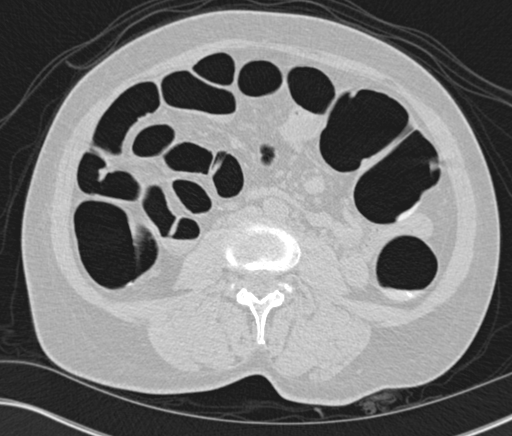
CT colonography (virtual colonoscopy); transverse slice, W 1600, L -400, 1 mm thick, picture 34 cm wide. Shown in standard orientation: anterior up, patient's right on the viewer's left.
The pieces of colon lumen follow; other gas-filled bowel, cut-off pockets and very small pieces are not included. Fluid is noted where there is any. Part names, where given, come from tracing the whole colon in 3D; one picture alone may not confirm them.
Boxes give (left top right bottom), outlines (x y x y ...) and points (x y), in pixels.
Patient supine (lying on the back): fluid settles along the posterior wall.
Level: about 4 cm above the iliac crests. The open lumen of the colon shows in 4 places.
1. Ascending colon, on the patient's right: (74 201 156 287); 3.5 cm wide.
2. Transverse colon, on the patient's left: (320 90 407 171); 4.0 cm wide.
3. Transverse colon, on the patient's left: outline (415 131 436 153 428 160 428 167 430 173 438 170 437 180 422 190 418 199 393 221 375 222 358 209 354 197 356 185 365 173); 3.5 cm wide; gas-filled; some tagged residue lies along the wall.
4. Descending colon, on the patient's left: (377 236 436 299); 3.7 cm wide; fluid fills about 15%, about 160 HU, up to 10 mm deep, fluid at (381 285 421 299).